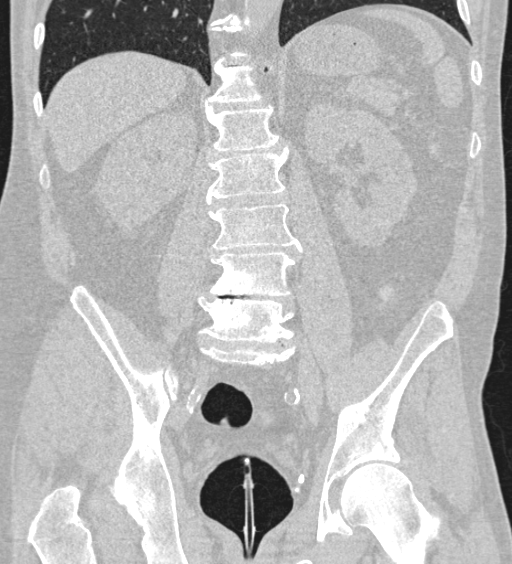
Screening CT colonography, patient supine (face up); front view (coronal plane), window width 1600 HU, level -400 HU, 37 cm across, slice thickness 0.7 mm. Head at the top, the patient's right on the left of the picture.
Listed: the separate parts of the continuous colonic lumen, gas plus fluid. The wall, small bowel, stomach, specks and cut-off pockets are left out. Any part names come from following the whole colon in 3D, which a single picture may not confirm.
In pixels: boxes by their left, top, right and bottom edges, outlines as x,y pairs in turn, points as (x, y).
4 separate pieces of colon lumen.
Rectum at outline (238,456,245,456,240,459,243,467,247,467,247,471,244,468,242,471,242,484,239,485,244,493,244,521,240,531,243,534,245,555,239,536,218,520,208,516,201,505,201,491,209,475,222,462): 3.1 cm wide, gas only. Sigmoid colon near the rectum, near the midline, at (l=202, t=383, r=251, b=426): 2.3 cm wide, gas-filled, no fluid. Rectum, near the midline, at outline (251,458,266,462,274,469,285,481,292,499,290,510,262,535,253,555,255,534,260,531,256,529,254,518,253,489,256,483,252,478): 2.7 cm wide, filled with gas. Sigmoid-descending junction, on the patient's left, at (l=380, t=288, r=391, b=299): 0.6 cm wide, fluid-filled, almost no gas.